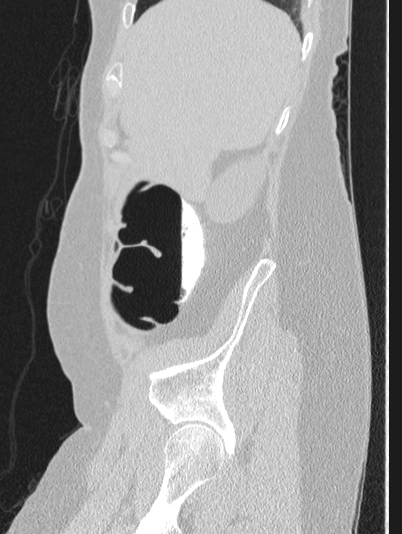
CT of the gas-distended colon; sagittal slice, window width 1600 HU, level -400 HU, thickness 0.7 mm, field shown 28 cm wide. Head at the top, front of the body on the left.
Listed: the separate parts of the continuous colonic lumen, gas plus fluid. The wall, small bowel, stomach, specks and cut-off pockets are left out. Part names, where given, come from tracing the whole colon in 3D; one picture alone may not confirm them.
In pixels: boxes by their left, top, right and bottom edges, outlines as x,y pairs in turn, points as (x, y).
Position: supine, as the fluid layers on the posterior side.
The plane lies 10 cm right of the midline. The open lumen of the colon shows in one place.
| Part | Place | Width | Content |
| --- | --- | --- | --- |
| ascending colon | (l=112, t=182, r=204, b=329) | 3.9 cm | 20% of it is fluid, contrast-tagged, about 570 HU, up to 20 mm deep, fluid at (l=177, t=197, r=204, b=301) |